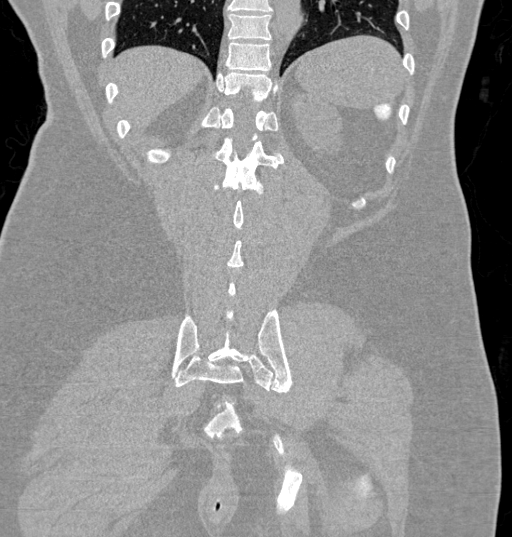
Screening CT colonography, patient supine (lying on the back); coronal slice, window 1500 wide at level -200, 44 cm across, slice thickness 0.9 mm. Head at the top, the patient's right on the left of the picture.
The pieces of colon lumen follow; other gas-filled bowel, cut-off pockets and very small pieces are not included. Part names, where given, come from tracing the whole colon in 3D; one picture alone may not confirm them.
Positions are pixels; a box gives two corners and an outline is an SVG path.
2 separate pieces of colon lumen.
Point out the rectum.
Outline M227 401L232 402L242 424V429L240 433L237 434L232 428L228 427L217 440H214L206 434L205 427L210 419L218 413L221 405Z, 1.8 cm wide, fluid-filled, almost no gas, tagged (410 HU).
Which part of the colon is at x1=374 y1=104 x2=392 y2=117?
Descending colon, 1.2 cm wide, filled with fluid, tagged (440 HU).